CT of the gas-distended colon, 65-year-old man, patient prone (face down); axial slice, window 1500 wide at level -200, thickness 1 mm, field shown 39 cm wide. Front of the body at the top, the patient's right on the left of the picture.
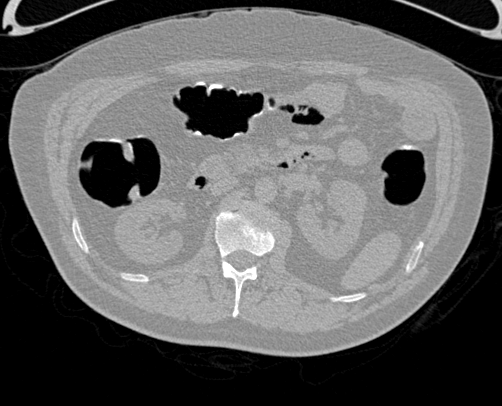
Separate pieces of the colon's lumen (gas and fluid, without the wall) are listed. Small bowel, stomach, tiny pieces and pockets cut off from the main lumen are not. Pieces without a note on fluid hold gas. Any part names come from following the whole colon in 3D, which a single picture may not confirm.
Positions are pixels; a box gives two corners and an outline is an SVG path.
The slice lies about 9 cm above the iliac crests. 3 separate pieces of colon lumen.
1. Ascending colon, on the patient's right: x1=80 y1=138 x2=159 y2=206; 3.4 cm wide; gas, with bright residue at its wall.
2. Transverse colon near the hepatic flexure, near the midline: outline M198 82H204L207 86L222 85L225 91L232 90L237 97L259 93L262 95L261 108L247 117L245 131L239 130L223 138L188 128L186 123L190 117L176 105L174 98L179 101L181 90L187 87L193 89Z; 3.7 cm wide; about 5% fluid, contrast-tagged, about 740 HU, fluid at x1=197 y1=82 x2=223 y2=91.
3. Descending colon, on the patient's left: x1=382 y1=150 x2=424 y2=204; 2.8 cm wide; gas-filled; some tagged residue lies along the wall.